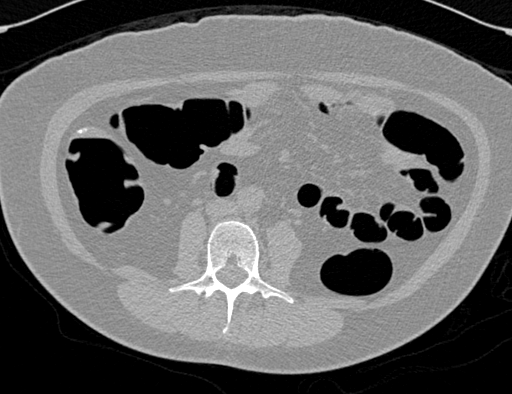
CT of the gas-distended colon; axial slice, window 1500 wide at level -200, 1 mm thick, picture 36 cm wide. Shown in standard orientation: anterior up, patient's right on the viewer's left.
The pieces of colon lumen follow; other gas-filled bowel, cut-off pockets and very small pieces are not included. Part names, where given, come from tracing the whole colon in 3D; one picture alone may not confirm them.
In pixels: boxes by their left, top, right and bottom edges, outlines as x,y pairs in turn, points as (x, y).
The fluid lies against the anterior wall of the bowel, so the patient is prone (face down).
The slice lies about 5 cm above the iliac crests. Colon lumen: 4 pieces.
| Part | Side | Place | Width | Content |
| --- | --- | --- | --- | --- |
| cecum near the ascending colon | on the patient's right | outline (82,127,97,128,110,135,109,140,137,173,134,179,124,178,123,187,142,190,143,199,138,208,122,226,110,232,105,230,112,222,102,220,91,225,84,218,66,167,67,160,76,162,81,155,79,150,69,149,73,135) | 3.6 cm | 5% of it is fluid, up to 9 mm deep, fluid at (l=72, t=127, r=110, b=139) |
| transverse colon | on the patient's right | (l=123, t=96, r=243, b=168) | 3.8 cm | a trace of fluid |
| descending colon | on the patient's left | (l=321, t=249, r=391, b=294) | 3.1 cm | no fluid |
| transverse colon | on the patient's left | outline (399,111,414,113,430,120,454,137,462,152,458,160,462,168,456,177,444,178,438,166,428,161,425,153,404,150,386,138,383,132,385,124,393,113) | 2.6 cm | no fluid |